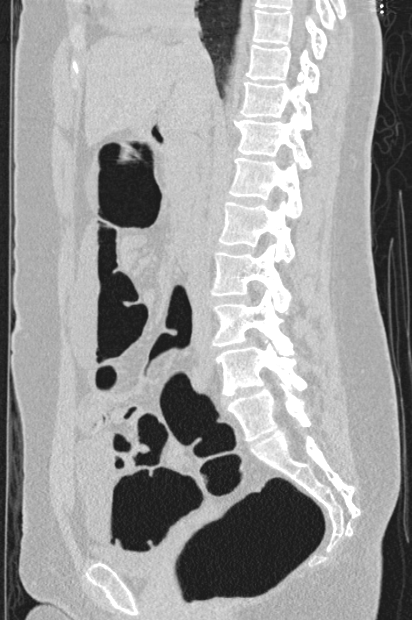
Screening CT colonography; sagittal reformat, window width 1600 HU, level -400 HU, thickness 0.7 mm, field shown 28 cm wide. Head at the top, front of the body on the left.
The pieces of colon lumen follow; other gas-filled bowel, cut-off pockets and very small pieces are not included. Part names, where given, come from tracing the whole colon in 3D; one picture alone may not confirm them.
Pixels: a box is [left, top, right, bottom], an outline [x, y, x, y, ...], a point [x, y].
Position: prone (face down), as the fluid layers on the front side.
The plane lies 1 cm right of the midline. 6 separate pieces of colon lumen.
1. Loop of colon: outline [111, 143, 119, 145, 115, 160, 122, 165, 142, 161, 142, 149, 132, 144, 146, 145, 160, 200, 152, 224, 106, 228, 115, 230, 116, 267, 111, 272, 123, 273, 137, 294, 135, 300, 121, 303, 125, 307, 142, 304, 147, 317, 140, 335, 119, 355, 97, 363, 87, 356, 91, 344, 74, 304, 75, 282, 82, 238, 91, 222, 103, 218, 93, 210, 87, 196, 91, 158]; 4.3 cm wide; 30% of it is fluid, untagged (30 HU), fluid at [87, 156, 100, 212] and outline [97, 218, 118, 226, 100, 226, 98, 230, 97, 264, 100, 292, 97, 301, 98, 349, 94, 362, 87, 356, 91, 344, 74, 301, 77, 297, 75, 282, 80, 243, 90, 223].
2. Loop of colon: outline [158, 468, 190, 477, 201, 493, 199, 505, 174, 521, 157, 543, 148, 539, 145, 542, 149, 548, 144, 550, 124, 548, 118, 538, 111, 541, 112, 534, 94, 531, 87, 508, 100, 492, 113, 494, 123, 477, 141, 470, 147, 470, 152, 477]; 4.5 cm wide; 15% of it is fluid, untagged (30 HU), up to 18 mm deep, fluid at [87, 491, 112, 535].
3. Loop of colon: [99, 434, 129, 450]; 1.1 cm wide; about 50% fluid, untagged (40 HU), up to 10 mm deep, fluid at [99, 434, 113, 449].
4. Loop of colon: outline [179, 373, 186, 376, 193, 391, 209, 399, 218, 415, 215, 421, 225, 423, 232, 429, 232, 449, 199, 456, 194, 448, 202, 441, 201, 436, 185, 445, 174, 435, 164, 417, 160, 399, 165, 385]; 3.2 cm wide; gas only.
5. Loop of colon: outline [273, 478, 285, 480, 320, 509, 324, 529, 318, 545, 276, 584, 258, 595, 185, 599, 177, 562, 186, 544, 200, 529, 223, 518, 249, 494, 259, 493]; 5.9 cm wide; no fluid.
6. Loop of colon: [200, 455, 240, 495]; 2.1 cm wide; gas only.